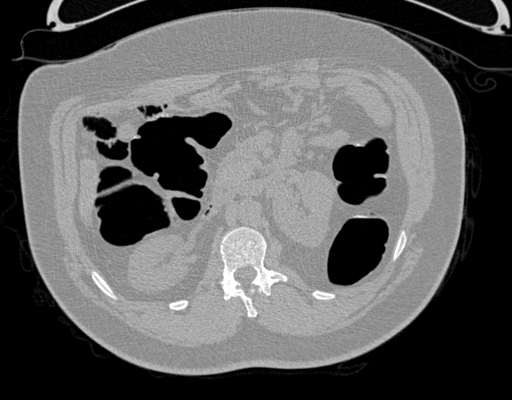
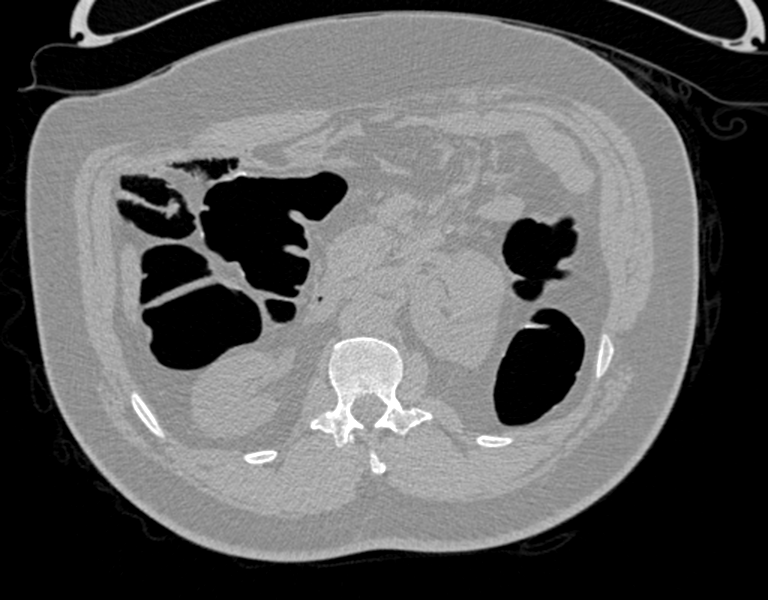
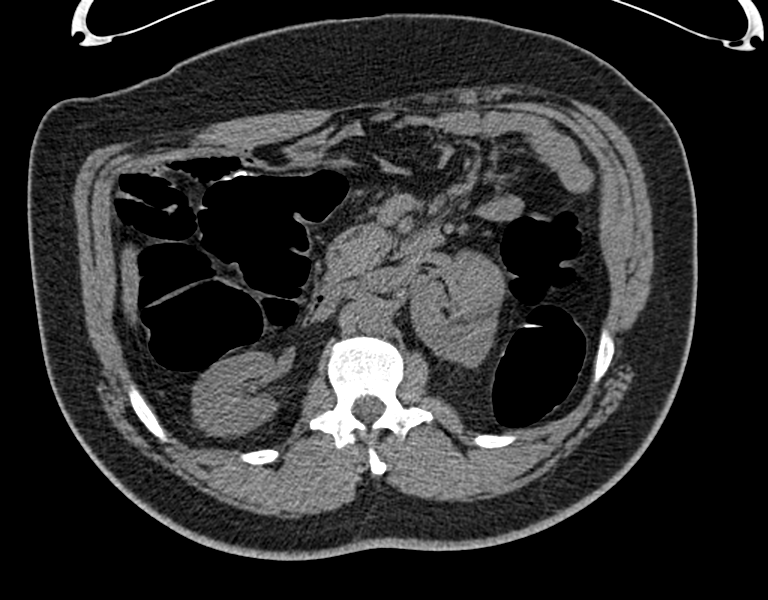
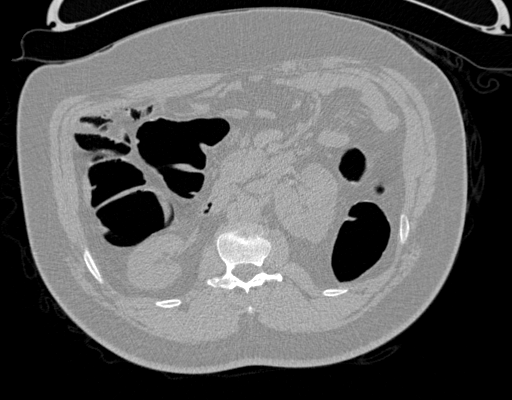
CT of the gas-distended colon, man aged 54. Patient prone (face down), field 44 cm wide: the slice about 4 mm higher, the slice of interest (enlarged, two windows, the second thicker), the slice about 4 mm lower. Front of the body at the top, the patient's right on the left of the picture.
The slice lies about 10 cm above the top of the iliac crests.
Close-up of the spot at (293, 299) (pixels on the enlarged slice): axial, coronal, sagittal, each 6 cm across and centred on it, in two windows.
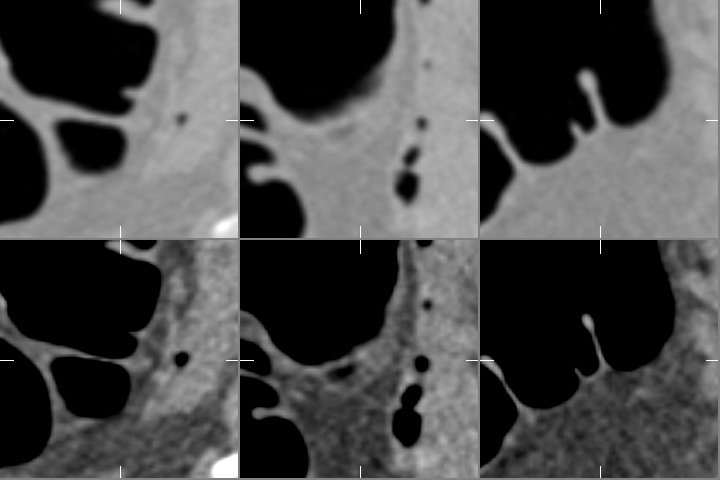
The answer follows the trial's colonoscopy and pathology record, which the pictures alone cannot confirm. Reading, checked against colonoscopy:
No polyp was recorded on CT or at colonoscopy, so this is likely a fold or residue.